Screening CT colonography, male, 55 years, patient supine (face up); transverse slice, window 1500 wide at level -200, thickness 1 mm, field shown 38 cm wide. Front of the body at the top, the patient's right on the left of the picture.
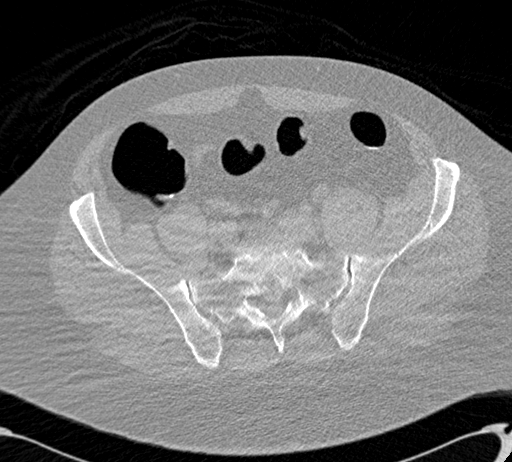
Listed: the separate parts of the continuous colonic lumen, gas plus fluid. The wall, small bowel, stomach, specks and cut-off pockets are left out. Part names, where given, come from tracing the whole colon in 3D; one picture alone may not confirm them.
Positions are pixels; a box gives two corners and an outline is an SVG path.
The slice lies about 6 cm below the top of the iliac crests. Colon lumen: 4 pieces.
Cecum, on the patient's right, at x1=112 y1=123 x2=184 y2=199: 4.2 cm wide, gas-filled, no fluid. Sigmoid colon, near the midline, at x1=222 y1=140 x2=263 y2=174: 2.0 cm wide, filled with gas. Sigmoid colon, near the midline, at x1=277 y1=118 x2=304 y2=154: 1.6 cm wide, filled with gas. Sigmoid colon, on the patient's left, at x1=351 y1=112 x2=385 y2=145: 2.2 cm wide, no fluid.